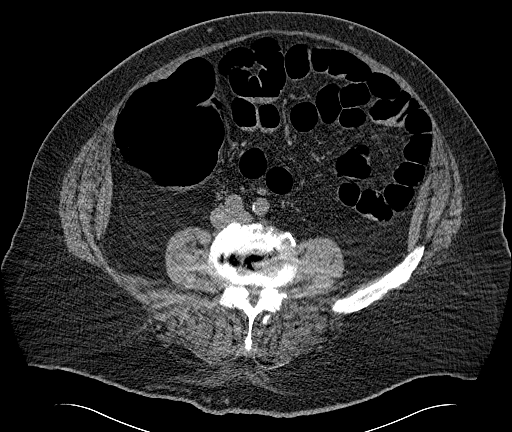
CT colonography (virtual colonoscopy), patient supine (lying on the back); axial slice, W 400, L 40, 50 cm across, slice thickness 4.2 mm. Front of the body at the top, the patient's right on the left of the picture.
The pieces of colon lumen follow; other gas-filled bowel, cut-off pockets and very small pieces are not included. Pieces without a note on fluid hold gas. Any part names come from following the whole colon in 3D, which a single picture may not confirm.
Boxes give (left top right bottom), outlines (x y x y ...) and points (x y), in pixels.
The slice lies about 1 cm below the iliac crests. The open lumen of the colon shows in 2 places.
Colonic loop, on the patient's right, at (115 59 222 184): 7.5 cm wide. Colonic loop, on the patient's left, at outline (350 151 352 151 364 160 364 167 368 169 368 173 366 176 359 177 347 174 339 167 339 160): 2.0 cm wide.
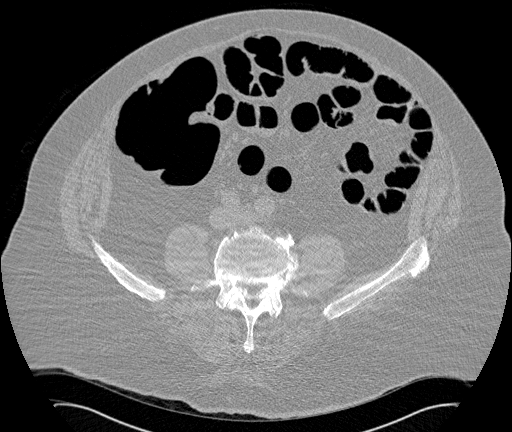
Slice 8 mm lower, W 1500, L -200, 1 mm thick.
Colon lumen: 2 pieces.
Colonic loop, on the patient's right, at (116 57 219 184): 6.7 cm wide. Colonic loop, on the patient's left, at (346 143 372 172): 2.1 cm wide.
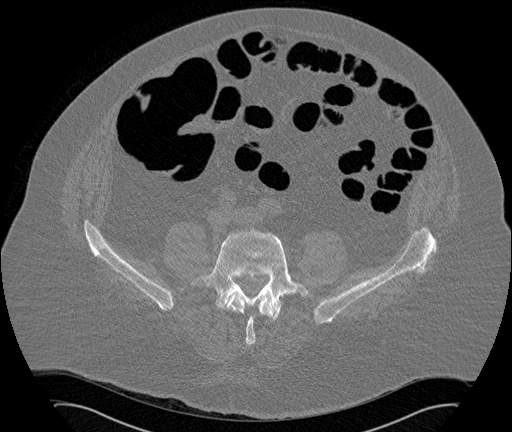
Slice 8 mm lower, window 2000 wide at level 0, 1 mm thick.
Colon lumen: 2 pieces.
Colonic loop, on the patient's right, at outline (192 58 210 64 216 88 205 112 184 122 176 134 209 133 214 142 203 169 195 177 177 180 173 175 183 164 148 169 120 143 117 124 121 107 133 96 142 113 147 109 152 95 141 92 139 87 150 80 171 76): 4.9 cm wide. Colonic loop, on the patient's left, at outline (365 140 371 141 374 146 373 155 370 159 370 162 373 164 373 166 368 169 365 163 358 171 352 171 349 173 343 172 339 167 340 157 351 151 361 151 362 149 359 143): 1.9 cm wide.